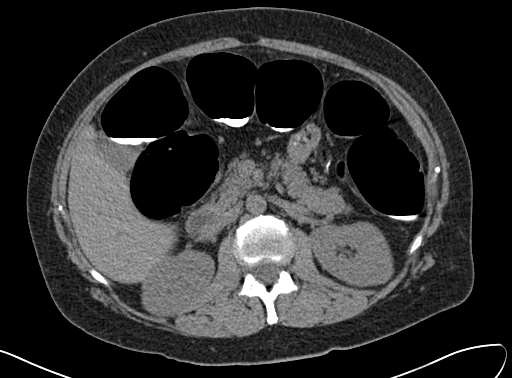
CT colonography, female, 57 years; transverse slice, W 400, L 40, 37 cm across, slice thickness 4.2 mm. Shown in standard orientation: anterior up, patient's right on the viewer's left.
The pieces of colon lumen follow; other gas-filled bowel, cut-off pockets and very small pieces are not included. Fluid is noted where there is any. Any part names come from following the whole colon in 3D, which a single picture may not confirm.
Positions are pixels; a box gives two corners and an outline is an SVG path.
Patient supine (lying on the back): fluid settles along the posterior wall.
Height: about 9 cm above the top of the iliac crests. Colon lumen: 6 pieces.
1. Transverse colon running into the hepatic flexure, on the patient's right: x1=102 y1=68 x2=186 y2=143; 4.5 cm wide; about 5% fluid, tagged bright, near 860 HU, up to 5 mm deep, fluid at x1=110 y1=137 x2=153 y2=143.
2. Ascending colon near the hepatic flexure, on the patient's right: x1=132 y1=131 x2=217 y2=214; 3.8 cm wide.
3. Transverse colon, on the patient's right: x1=187 y1=54 x2=255 y2=125; 4.3 cm wide; 5% of it is fluid, tagged (1020 HU), up to 7 mm deep, fluid at x1=215 y1=116 x2=247 y2=125.
4. Transverse colon, near the midline: x1=257 y1=61 x2=321 y2=131; 4.4 cm wide; a little fluid, tagged bright, near 690 HU, up to 4 mm deep, fluid at x1=273 y1=127 x2=291 y2=131.
5. Transverse colon near the splenic flexure, on the patient's left: x1=325 y1=82 x2=387 y2=134; 3.7 cm wide.
6. Descending colon near the splenic flexure, on the patient's left: x1=349 y1=130 x2=422 y2=219; 4.4 cm wide; under 5% fluid, tagged bright, near 400 HU, up to 5 mm deep, fluid at x1=389 y1=213 x2=414 y2=219.